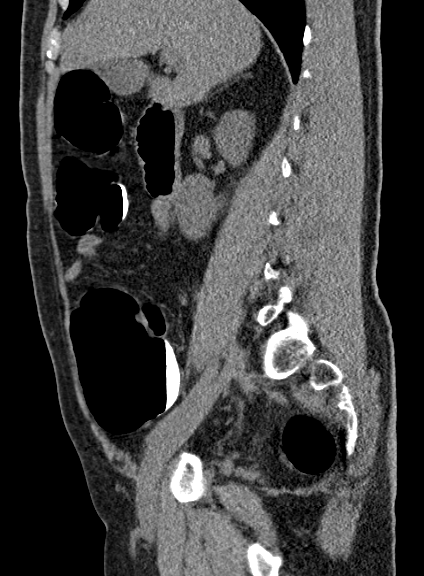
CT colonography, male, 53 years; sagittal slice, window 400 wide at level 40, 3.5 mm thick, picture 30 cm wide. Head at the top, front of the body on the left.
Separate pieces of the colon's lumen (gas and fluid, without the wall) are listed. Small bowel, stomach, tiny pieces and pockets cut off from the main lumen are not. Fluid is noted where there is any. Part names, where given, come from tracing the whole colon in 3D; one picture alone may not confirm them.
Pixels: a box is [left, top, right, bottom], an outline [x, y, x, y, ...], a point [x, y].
The fluid lies against the back wall of the bowel, so the patient is supine.
The plane lies 4 cm right of the midline. 4 separate pieces of colon lumen.
Right colic (hepatic) flexure at [56, 71, 119, 150]: 3.2 cm wide. Transverse colon at [57, 167, 127, 230]: 3.1 cm wide, 5% of it is fluid, contrast-tagged, about 1030 HU, up to 6 mm deep, fluid at [119, 185, 127, 216]. Cecum at [71, 290, 179, 431]: 6.1 cm wide, 5% of it is fluid, tagged bright, near 1010 HU, up to 12 mm deep, fluid at [163, 341, 179, 408]. Rectum near the sigmoid colon at [284, 420, 332, 472]: 2.9 cm wide.